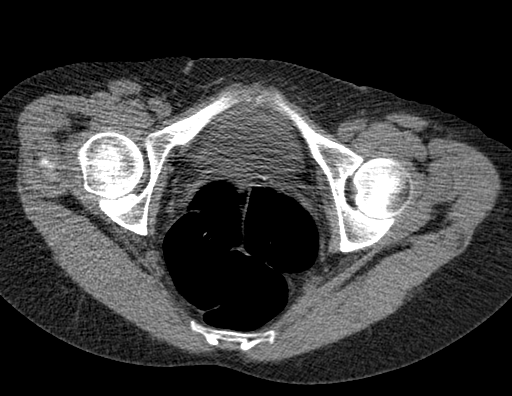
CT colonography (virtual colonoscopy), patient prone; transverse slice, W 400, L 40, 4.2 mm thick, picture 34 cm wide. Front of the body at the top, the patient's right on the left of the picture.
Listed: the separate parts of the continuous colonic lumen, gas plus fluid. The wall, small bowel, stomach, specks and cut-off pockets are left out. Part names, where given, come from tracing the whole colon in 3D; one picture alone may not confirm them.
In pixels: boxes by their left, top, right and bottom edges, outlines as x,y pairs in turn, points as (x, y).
The slice lies about 13 cm below the iliac crests. The open lumen of the colon shows in 2 places.
1. Colonic loop, near the midline: outline (213,186,227,189,231,201,230,216,237,240,226,252,252,259,281,277,285,285,283,305,257,326,241,329,208,322,206,315,220,310,223,303,216,301,202,307,189,300,175,282,166,259,167,235,186,215,197,217,210,208,193,204,204,190); 4.1 cm wide; filled with gas.
2. Colonic loop, near the midline: (l=248, t=191, r=315, b=270); 2.8 cm wide; gas-filled, no fluid.